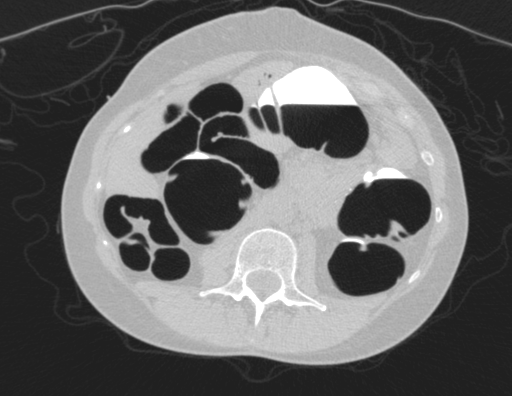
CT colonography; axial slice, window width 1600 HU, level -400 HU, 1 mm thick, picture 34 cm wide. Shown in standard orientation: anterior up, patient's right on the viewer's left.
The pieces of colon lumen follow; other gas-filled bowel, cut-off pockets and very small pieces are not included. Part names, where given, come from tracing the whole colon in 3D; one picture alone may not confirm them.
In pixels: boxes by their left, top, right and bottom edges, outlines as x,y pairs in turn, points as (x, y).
The fluid lies against the anterior wall of the bowel, so the patient is prone (lying on the front).
The slice lies about 7 cm above the iliac crests. 4 separate pieces of colon lumen.
1. Colonic loop, on the patient's right: (l=165, t=153, r=250, b=243); 4.5 cm wide; a little fluid, tagged bright, near 830 HU, up to 5 mm deep, fluid at (l=187, t=153, r=207, b=159).
2. Colonic loop, on the patient's left: (l=261, t=66, r=367, b=157); 4.6 cm wide; 45% of it is fluid, contrast-tagged, about 940 HU, up to 29 mm deep, fluid at (l=261, t=66, r=355, b=108).
3. Colonic loop, on the patient's left: (l=329, t=238, r=403, b=294); 2.9 cm wide; a little fluid, tagged bright, near 490 HU, up to 3 mm deep, fluid at (l=344, t=238, r=360, b=242).
4. Colonic loop, on the patient's left: (l=339, t=168, r=429, b=236); 3.1 cm wide; about 10% fluid, tagged (910 HU), up to 11 mm deep, fluid at (l=364, t=168, r=407, b=183).